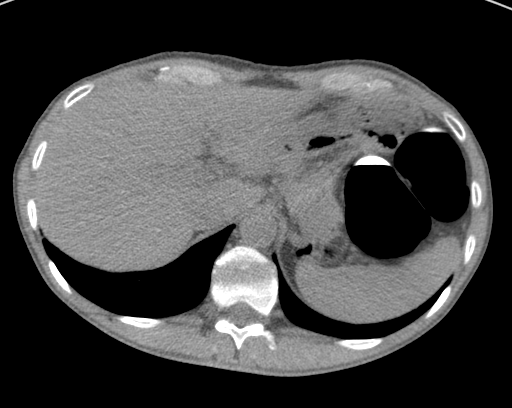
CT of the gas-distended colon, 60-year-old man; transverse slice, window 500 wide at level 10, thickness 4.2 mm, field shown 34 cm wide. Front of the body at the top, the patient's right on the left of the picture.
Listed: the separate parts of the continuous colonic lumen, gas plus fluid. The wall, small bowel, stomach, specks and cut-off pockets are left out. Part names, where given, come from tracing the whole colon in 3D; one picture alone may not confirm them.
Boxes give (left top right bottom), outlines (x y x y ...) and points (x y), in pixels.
The fluid lies against the anterior wall of the bowel, so the patient is prone (lying on the front).
Level: about 17 cm above the iliac crests. The open lumen of the colon shows in 2 places.
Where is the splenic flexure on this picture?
On the patient's left, outline (412 137 433 143 462 161 462 183 453 187 442 200 445 204 455 204 466 192 465 205 455 216 435 216 420 198 411 178 397 166 398 151), 3.3 cm wide, no fluid.
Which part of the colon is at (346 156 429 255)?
Descending colon near the splenic flexure, 4.8 cm wide, 5% of it is fluid, tagged bright, near 860 HU, up to 8 mm deep, fluid at (355 156 389 167).